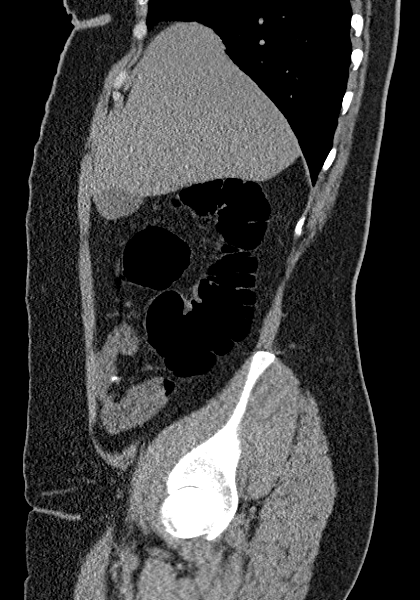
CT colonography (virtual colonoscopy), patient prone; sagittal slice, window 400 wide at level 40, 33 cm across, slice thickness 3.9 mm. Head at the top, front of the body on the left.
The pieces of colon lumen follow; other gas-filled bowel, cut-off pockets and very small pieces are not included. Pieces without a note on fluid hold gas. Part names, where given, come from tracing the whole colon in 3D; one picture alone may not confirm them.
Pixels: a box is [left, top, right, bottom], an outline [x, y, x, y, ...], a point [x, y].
The plane lies 8 cm right of the midline. 3 separate pieces of colon lumen.
Transverse colon at [115, 228, 187, 288]: 4.0 cm wide, a trace of fluid. Ascending colon at outline [238, 253, 243, 253, 239, 257, 254, 261, 250, 270, 230, 270, 251, 277, 250, 285, 231, 287, 235, 292, 248, 291, 252, 296, 252, 302, 239, 303, 251, 310, 250, 316, 242, 317, 248, 322, 246, 330, 240, 339, 229, 336, 231, 345, 221, 353, 208, 348, 206, 352, 213, 356, 213, 361, 203, 371, 180, 375, 151, 342, 150, 308, 158, 297, 172, 292, 182, 303, 180, 313, 186, 316, 195, 307, 193, 301, 199, 305, 204, 301, 199, 292, 203, 281, 211, 288, 221, 286, 209, 277, 219, 277, 212, 272, 214, 267]: 3.7 cm wide. Hepatic flexure running into the ascending colon at outline [228, 179, 240, 180, 241, 185, 250, 182, 256, 184, 259, 190, 255, 194, 261, 194, 267, 206, 265, 219, 250, 218, 240, 223, 263, 223, 259, 239, 250, 248, 228, 242, 221, 229, 219, 212, 229, 207, 225, 201, 220, 205, 216, 202, 213, 209, 203, 211, 181, 199, 183, 191, 219, 180, 218, 190, 221, 191]: 2.4 cm wide.